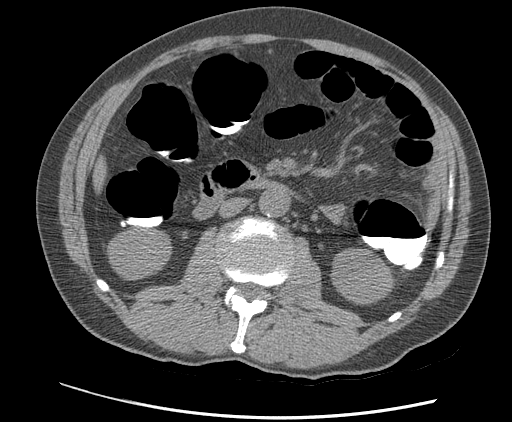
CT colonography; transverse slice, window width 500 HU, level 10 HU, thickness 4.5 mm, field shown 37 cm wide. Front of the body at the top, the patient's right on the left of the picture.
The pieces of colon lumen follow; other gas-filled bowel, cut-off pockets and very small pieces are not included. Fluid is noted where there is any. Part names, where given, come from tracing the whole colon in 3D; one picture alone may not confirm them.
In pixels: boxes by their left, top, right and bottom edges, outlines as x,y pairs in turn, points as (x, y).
Patient supine: fluid settles along the back wall.
The slice lies about 6 cm above the iliac crests. 4 separate pieces of colon lumen.
Ascending colon, on the patient's right, at outline (148,158,160,162,167,169,176,185,176,191,168,215,165,215,165,204,157,205,154,215,159,217,159,222,146,228,129,222,124,213,109,201,107,189,112,180,117,188,122,180,121,174,132,172,155,185,138,167,139,163): 3.0 cm wide, 10% of it is fluid, tagged bright, near 1070 HU, up to 11 mm deep, fluid at (l=124, t=213, r=159, b=228). Transverse colon, on the patient's right, at outline (151,85,159,88,153,96,159,99,167,98,168,88,178,91,185,100,187,116,194,122,195,141,181,160,170,156,182,146,181,143,156,149,129,127,129,113,143,97,145,88): 3.4 cm wide, gas, with bright residue at its wall. Transverse colon, near the midline, at (l=194, t=57, r=258, b=133): 3.6 cm wide, about 5% fluid, tagged (1110 HU), fluid at (l=213, t=119, r=246, b=133). Descending colon, on the patient's left, at outline (379,200,396,204,409,212,417,223,417,229,423,233,425,241,415,265,393,262,383,248,364,239,360,226,373,203): 3.3 cm wide, 45% of it is fluid, tagged bright, near 1230 HU, up to 24 mm deep, fluid at (l=363, t=234, r=425, b=266).